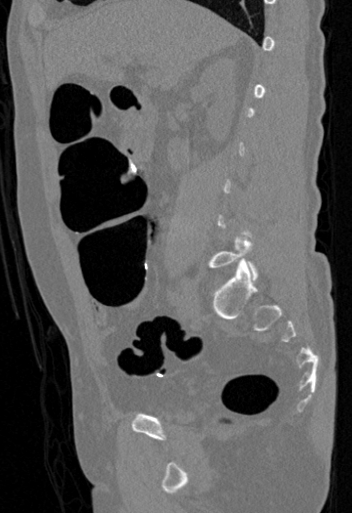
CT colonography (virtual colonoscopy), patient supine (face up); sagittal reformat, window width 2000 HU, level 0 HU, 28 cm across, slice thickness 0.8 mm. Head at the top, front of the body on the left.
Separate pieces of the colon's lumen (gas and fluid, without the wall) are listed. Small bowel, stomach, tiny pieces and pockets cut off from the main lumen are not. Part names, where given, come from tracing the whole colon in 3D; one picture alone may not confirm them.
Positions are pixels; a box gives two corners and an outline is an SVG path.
The plane lies 4 cm right of the midline. The open lumen of the colon shows in 5 places.
1. Transverse colon near the right colic (hepatic) flexure: x1=50 y1=84 x2=100 y2=142; 3.0 cm wide; gas-filled, no fluid.
2. Cecum-ascending junction: x1=59 y1=137 x2=146 y2=231; 4.7 cm wide; under 5% fluid, contrast-tagged, about 960 HU, up to 5 mm deep, fluid at x1=128 y1=161 x2=134 y2=167.
3. Cecum: x1=78 y1=216 x2=146 y2=305; 4.8 cm wide; no fluid.
4. Sigmoid colon: outline M159 316L175 320L179 329L183 331V341L198 338L201 343L200 349L187 358H182L167 346V335L163 331L159 336L163 356L161 365L147 374L127 373L119 365L118 357L127 348L135 355L142 356L144 351L133 344L135 340L141 339L137 335V329L142 323L152 322Z; 1.6 cm wide; gas-filled, no fluid.
5. Rectum: x1=222 y1=375 x2=277 y2=414; 3.0 cm wide; filled with gas.